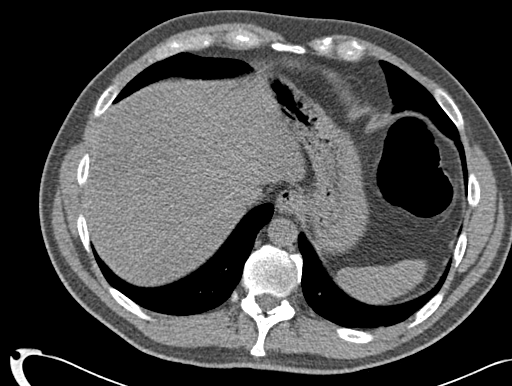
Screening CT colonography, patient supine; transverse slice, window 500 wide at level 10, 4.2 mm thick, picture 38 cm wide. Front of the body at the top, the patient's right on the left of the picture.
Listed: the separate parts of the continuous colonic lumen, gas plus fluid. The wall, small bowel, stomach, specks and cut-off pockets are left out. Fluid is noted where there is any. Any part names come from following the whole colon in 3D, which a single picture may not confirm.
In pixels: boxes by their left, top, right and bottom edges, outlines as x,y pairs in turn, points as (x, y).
Level: about 20 cm above the iliac crests. Colon lumen: one piece.
| Part | Side | Place | Width |
| --- | --- | --- | --- |
| left colic (splenic) flexure | on the patient's left | (l=379, t=119, r=451, b=215) | 4.3 cm |